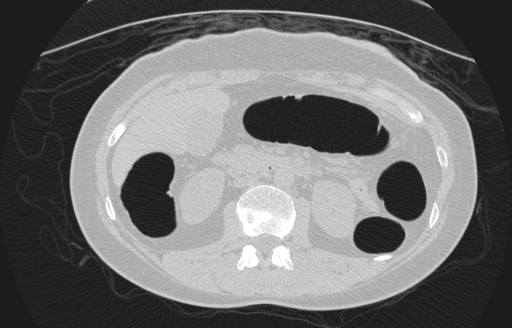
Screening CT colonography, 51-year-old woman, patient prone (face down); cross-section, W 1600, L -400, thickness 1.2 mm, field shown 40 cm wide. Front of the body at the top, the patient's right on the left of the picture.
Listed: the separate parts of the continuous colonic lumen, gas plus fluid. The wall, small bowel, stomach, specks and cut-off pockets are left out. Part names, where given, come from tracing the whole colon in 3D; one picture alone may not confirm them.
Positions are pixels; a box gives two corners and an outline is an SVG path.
Level: about 11 cm above the top of the iliac crests. 4 separate pieces of colon lumen.
Right colic (hepatic) flexure, on the patient's right, at x1=121 y1=153 x2=175 y2=236: 3.4 cm wide, filled with gas. Transverse colon, on the patient's left, at x1=243 y1=95 x2=388 y2=154: 4.2 cm wide, gas-filled, no fluid. Descending colon, on the patient's left, at x1=354 y1=217 x2=404 y2=252: 2.8 cm wide, gas only. Transverse colon, on the patient's left, at x1=377 y1=162 x2=425 y2=220: 3.4 cm wide, filled with gas.